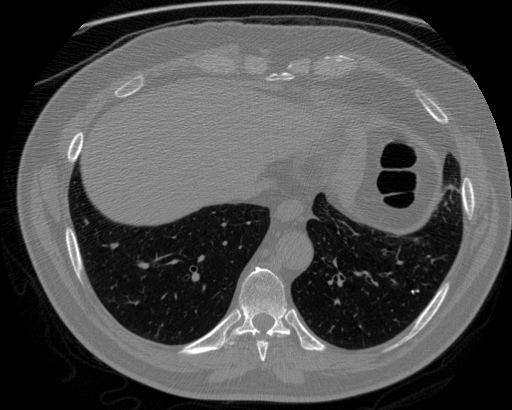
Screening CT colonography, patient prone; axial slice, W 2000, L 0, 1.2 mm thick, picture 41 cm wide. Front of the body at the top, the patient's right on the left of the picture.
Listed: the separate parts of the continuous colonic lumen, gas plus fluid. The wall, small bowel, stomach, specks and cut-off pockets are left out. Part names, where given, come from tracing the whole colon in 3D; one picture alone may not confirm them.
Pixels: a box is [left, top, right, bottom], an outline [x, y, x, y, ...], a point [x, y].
The slice lies about 27 cm above the iliac crests. Colon lumen: 2 pieces.
1. Left colic (splenic) flexure, on the patient's left: [377, 171, 415, 207]; 1.6 cm wide; gas only.
2. Left colic (splenic) flexure, on the patient's left: [381, 144, 415, 167]; 1.9 cm wide; gas-filled, no fluid.
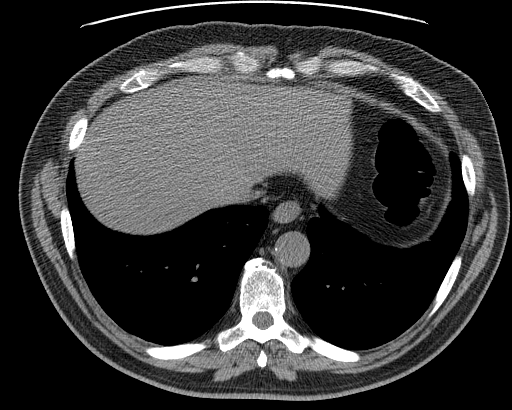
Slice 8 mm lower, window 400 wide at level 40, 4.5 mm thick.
The open lumen of the colon shows in 3 places.
1. Left colic (splenic) flexure, on the patient's left: [374, 142, 433, 203]; 3.1 cm wide; filled with gas.
2. Left colic (splenic) flexure, on the patient's left: [380, 121, 413, 139]; 1.4 cm wide; gas-filled, no fluid.
3. Left colic (splenic) flexure, on the patient's left: [386, 206, 417, 222]; 1.1 cm wide; filled with gas.
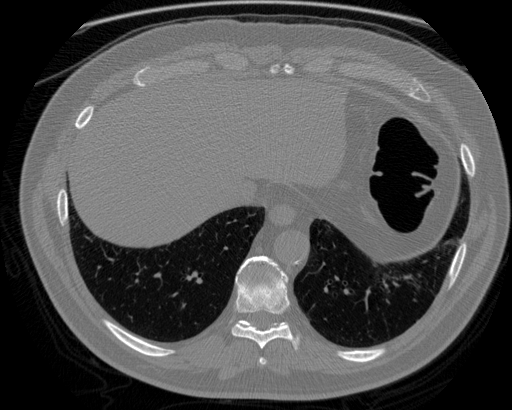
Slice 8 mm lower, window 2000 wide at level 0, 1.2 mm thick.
The open lumen of the colon shows in one place.
1. Left colic (splenic) flexure, on the patient's left: [370, 118, 437, 231]; 3.6 cm wide; filled with gas.